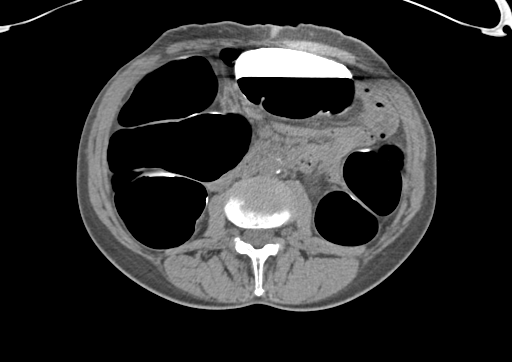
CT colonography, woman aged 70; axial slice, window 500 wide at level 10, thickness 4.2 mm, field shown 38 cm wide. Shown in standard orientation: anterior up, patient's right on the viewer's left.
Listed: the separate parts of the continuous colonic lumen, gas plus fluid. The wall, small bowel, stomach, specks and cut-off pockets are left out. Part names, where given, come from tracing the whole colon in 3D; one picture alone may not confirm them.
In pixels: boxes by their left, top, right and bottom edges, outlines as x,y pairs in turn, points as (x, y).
The fluid lies against the front wall of the bowel, so the patient is prone (lying on the front).
Height: about 6 cm above the iliac crests. The open lumen of the colon shows in 8 places.
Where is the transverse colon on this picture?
On the patient's right, (l=108, t=115, r=249, b=180), 4.7 cm wide, gas, with bright residue at its wall; on the patient's right, outline (194,57,207,62,215,80,214,95,206,106,178,117,130,125,120,122,122,109,142,81,155,72), 3.8 cm wide, no fluid; on the patient's left, (l=238, t=48, r=352, b=117), 4.9 cm wide, about 45% fluid, tagged (1320 HU), up to 23 mm deep, fluid at (l=238, t=48, r=349, b=78); on the patient's left, (l=344, t=153, r=400, b=214), 3.2 cm wide, gas only; on the patient's left, (l=385, t=148, r=400, b=162), 0.7 cm wide, gas-filled, no fluid.
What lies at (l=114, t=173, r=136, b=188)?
Ascending colon, 0.7 cm wide, gas only.
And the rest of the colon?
Ascending colon, on the patient's right, (l=115, t=177, r=205, b=247), 5.1 cm wide, gas-filled; some tagged residue lies along the wall.
Descending colon, on the patient's left, (l=316, t=192, r=376, b=244), 3.4 cm wide, no fluid.